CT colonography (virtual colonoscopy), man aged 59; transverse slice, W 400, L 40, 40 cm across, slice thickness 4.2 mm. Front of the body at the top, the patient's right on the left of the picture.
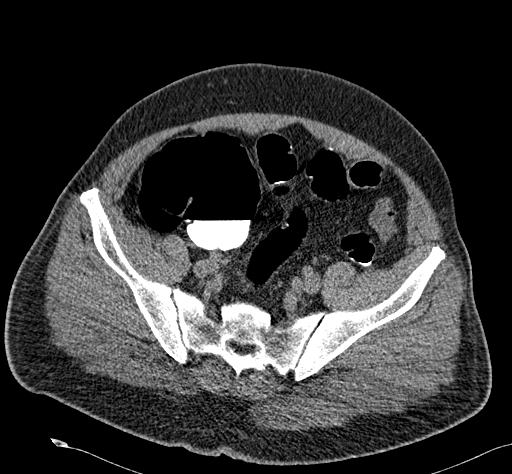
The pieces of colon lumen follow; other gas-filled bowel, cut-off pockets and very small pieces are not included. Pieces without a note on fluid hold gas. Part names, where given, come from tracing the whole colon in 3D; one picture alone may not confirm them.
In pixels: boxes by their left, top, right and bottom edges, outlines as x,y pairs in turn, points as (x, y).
Position: supine (face up), as the fluid layers on the back side.
Height: about 7 cm below the top of the iliac crests. The open lumen of the colon shows in 7 places.
Ascending colon, on the patient's right, at outline (143,193,148,204,158,213,176,219,171,227,167,229,158,228,147,220,142,207,144,200): 1.1 cm wide. Stretch from the ascending colon to the cecum, on the patient's right, at (l=144, t=134, r=257, b=250): 5.2 cm wide, about 20% fluid, contrast-tagged, about 870 HU, up to 26 mm deep, fluid at (l=191, t=218, r=249, b=250). Upper rectum or lowest sigmoid colon, near the midline, at outline (296,218,300,220,302,227,296,244,264,274,255,272,253,260,261,246,275,232,288,230,291,227,292,221): 1.9 cm wide. Sigmoid colon, near the midline, at (l=258, t=135, r=295, b=181): 2.1 cm wide. Sigmoid colon, on the patient's left, at (l=309, t=153, r=344, b=196): 2.2 cm wide. Sigmoid colon, on the patient's left, at outline (361,235,364,237,365,242,368,245,372,246,373,249,370,258,366,261,358,260,352,255,356,251,356,246,354,244,352,244,349,247,345,247,343,243,344,240,350,236,353,237): 1.2 cm wide, gas-filled; some tagged residue lies along the wall. Sigmoid colon, on the patient's left, at (l=351, t=162, r=378, b=184): 1.7 cm wide.
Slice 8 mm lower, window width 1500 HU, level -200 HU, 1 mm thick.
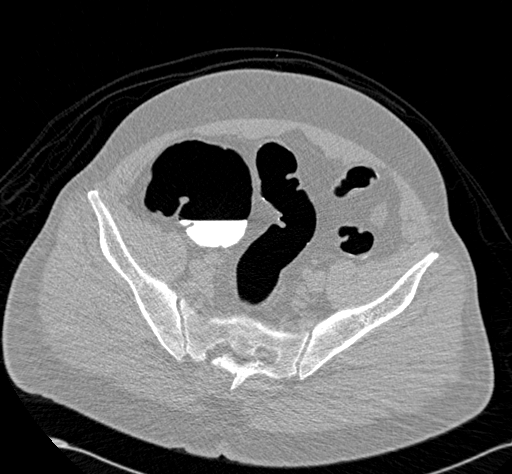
The open lumen of the colon shows in 4 places.
Cecum near the ascending colon, on the patient's right, at (l=145, t=140, r=251, b=247): 5.1 cm wide, about 20% fluid, contrast-tagged, about 880 HU, up to 23 mm deep, fluid at (l=181, t=218, r=246, b=247). Stretch from the rectum to the sigmoid colon, near the midline, at outline (267,143,275,143,293,155,295,170,284,178,297,180,295,190,302,190,311,203,315,224,309,240,279,270,272,289,263,299,252,303,239,294,240,259,270,226,287,225,280,218,283,213,262,195,256,160,258,151): 3.2 cm wide. Sigmoid colon, on the patient's left, at outline (355,167,364,167,370,169,375,176,372,175,368,179,368,184,364,186,352,187,342,195,337,195,336,189,338,187,341,187,342,181,347,178,347,173): 1.5 cm wide. Sigmoid colon, on the patient's left, at (l=339, t=227, r=372, b=254): 1.5 cm wide.
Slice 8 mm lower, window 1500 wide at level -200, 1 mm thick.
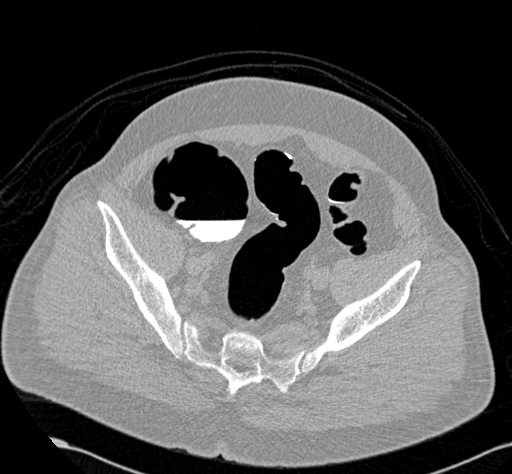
Colon lumen: 5 pieces.
Cecum near the ascending colon, on the patient's right, at (l=154, t=142, r=247, b=241): 4.8 cm wide, about 15% fluid, tagged (880 HU), up to 19 mm deep, fluid at (l=178, t=218, r=243, b=241). Stretch from the rectum to the sigmoid colon, near the midline, at outline (270,150,281,152,292,161,288,170,298,173,300,184,312,195,319,225,314,238,281,268,283,280,269,309,258,317,248,318,235,312,229,302,234,259,249,239,272,223,281,228,287,225,255,190,255,162): 4.0 cm wide, gas, with bright residue at its wall. Sigmoid colon, on the patient's left, at (l=329, t=173, r=359, b=200): 1.6 cm wide. Sigmoid colon, on the patient's left, at (l=330, t=206, r=346, b=222): 0.7 cm wide. Sigmoid colon, on the patient's left, at outline (354,221,359,221,365,228,365,233,362,236,362,240,365,243,365,249,359,254,353,253,351,251,354,246,352,244,344,243,334,234,334,231,336,229,339,229,346,224,350,224): 1.7 cm wide.